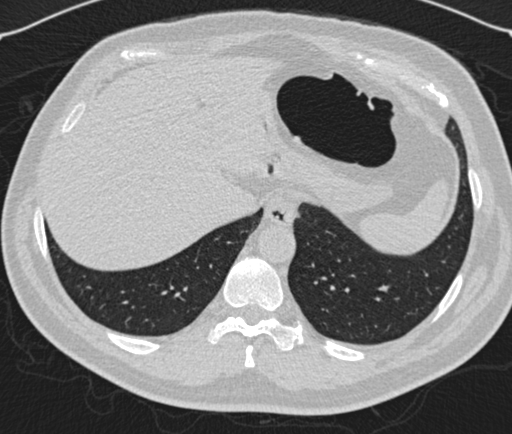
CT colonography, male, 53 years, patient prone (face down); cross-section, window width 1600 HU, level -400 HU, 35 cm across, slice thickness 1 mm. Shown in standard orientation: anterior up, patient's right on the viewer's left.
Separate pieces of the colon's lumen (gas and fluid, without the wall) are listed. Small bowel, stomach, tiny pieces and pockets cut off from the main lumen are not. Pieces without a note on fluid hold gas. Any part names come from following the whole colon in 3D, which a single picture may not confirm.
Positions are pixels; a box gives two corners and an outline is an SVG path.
Level: about 20 cm above the iliac crests. Colon lumen: one piece.
1. Splenic flexure running into the transverse colon, on the patient's left: x1=277 y1=74 x2=394 y2=166; 4.7 cm wide.